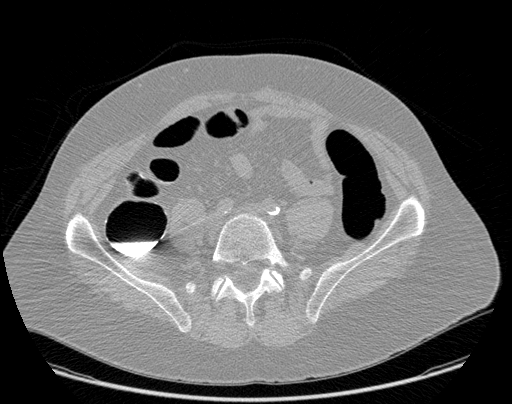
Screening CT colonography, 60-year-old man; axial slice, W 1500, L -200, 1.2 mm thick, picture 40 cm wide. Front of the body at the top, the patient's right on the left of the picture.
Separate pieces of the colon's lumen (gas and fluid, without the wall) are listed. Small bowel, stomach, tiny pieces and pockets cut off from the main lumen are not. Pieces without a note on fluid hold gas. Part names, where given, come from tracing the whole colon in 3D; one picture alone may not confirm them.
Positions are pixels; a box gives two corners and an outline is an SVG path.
The fluid lies against the posterior wall of the bowel, so the patient is supine.
The slice lies about 3 cm below the iliac crests. Colon lumen: 3 pieces.
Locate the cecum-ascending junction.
On the patient's right, x1=106 y1=201 x2=166 y2=257, 4.0 cm wide, fluid fills about 30%, tagged bright, near 1520 HU, up to 22 mm deep, fluid at x1=111 y1=230 x2=160 y2=257; on the patient's right, x1=134 y1=179 x2=156 y2=196, 1.2 cm wide.
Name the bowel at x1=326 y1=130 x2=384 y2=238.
Junction of the sigmoid and descending colon, 3.1 cm wide.